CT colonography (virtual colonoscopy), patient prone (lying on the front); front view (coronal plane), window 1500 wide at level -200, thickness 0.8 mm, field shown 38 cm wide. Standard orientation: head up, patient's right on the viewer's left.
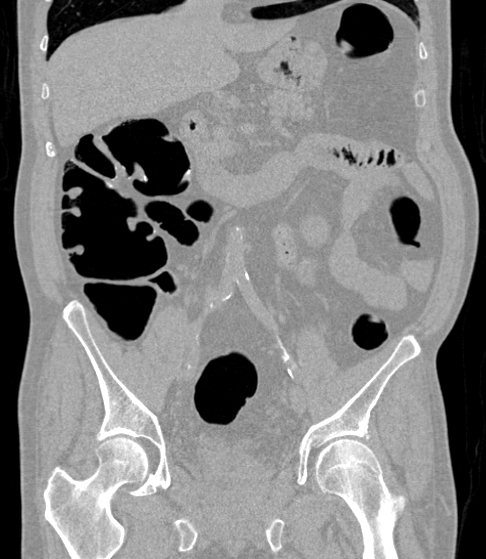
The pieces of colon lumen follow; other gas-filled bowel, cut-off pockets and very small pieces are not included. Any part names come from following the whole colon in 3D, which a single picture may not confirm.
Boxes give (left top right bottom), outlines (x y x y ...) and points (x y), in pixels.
Colon lumen: 8 pieces.
| Part | Side | Place | Width | Content |
| --- | --- | --- | --- | --- |
| ascending colon near the cecum | on the patient's right | outline (75 166 132 202 135 214 125 218 127 228 134 231 140 222 149 224 152 229 145 239 162 240 166 253 163 265 131 278 87 276 77 271 70 254 80 256 85 248 82 244 65 248 62 239 63 214 82 214 76 201 68 208 62 207 64 196 70 203 83 191 79 185 63 188 65 173) | 4.2 cm | gas only |
| hepatic flexure running into the ascending colon | on the patient's right | outline (89 134 92 135 91 141 97 150 111 163 114 171 113 177 100 173 86 164 84 161 81 161 81 157 79 159 76 157 75 152 77 151 76 149 80 139) | 1.4 cm | no fluid |
| cecum | on the patient's right | (84 283 155 339) | 3.6 cm | no fluid |
| hepatic flexure | on the patient's right | outline (147 119 164 126 167 133 160 136 163 140 179 141 183 147 189 164 177 185 187 184 176 194 151 196 137 189 134 180 146 183 149 179 144 169 134 161 129 174 102 137 124 126 123 123) | 3.3 cm | gas-filled; some tagged residue lies along the wall |
| sigmoid colon near the rectum | near the midline | (194 353 256 423) | 3.9 cm | gas only |
| left colic (splenic) flexure | on the patient's left | (336 4 392 56) | 3.5 cm | filled with gas |
| sigmoid-descending junction | on the patient's left | (353 315 387 349) | 2.0 cm | gas only |
| descending colon | on the patient's left | (391 198 419 246) | 2.1 cm | filled with gas |